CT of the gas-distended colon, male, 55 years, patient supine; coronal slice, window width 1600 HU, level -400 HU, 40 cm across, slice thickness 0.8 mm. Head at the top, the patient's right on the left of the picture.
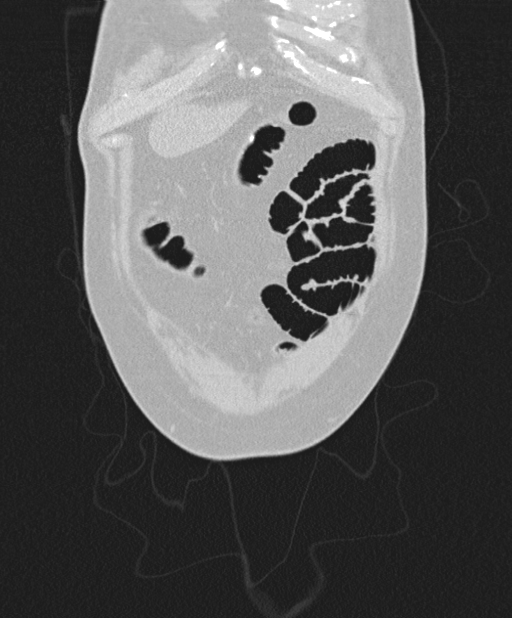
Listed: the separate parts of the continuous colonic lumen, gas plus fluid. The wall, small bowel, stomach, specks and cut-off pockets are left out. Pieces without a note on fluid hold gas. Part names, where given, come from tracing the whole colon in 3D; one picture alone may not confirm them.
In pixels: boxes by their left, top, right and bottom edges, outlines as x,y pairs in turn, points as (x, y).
Colon lumen: 3 pieces.
1. Transverse colon, on the patient's right: outline (161,223,166,223,168,231,157,248,163,248,173,237,180,236,183,242,181,248,191,255,188,264,185,266,177,267,170,263,168,259,164,259,154,250,154,245,148,244,144,231); 1.4 cm wide.
2. Transverse colon, near the midline: outline (268,126,278,127,283,131,282,140,278,142,278,147,271,147,270,151,262,150,263,154,271,160,271,164,263,167,266,171,265,174,257,174,256,176,260,179,258,182,254,183,243,180,240,168,245,151,254,142,256,133,261,128); 1.7 cm wide.
3. Transverse colon, on the patient's left: (l=289, t=102, r=314, b=124); 1.7 cm wide.